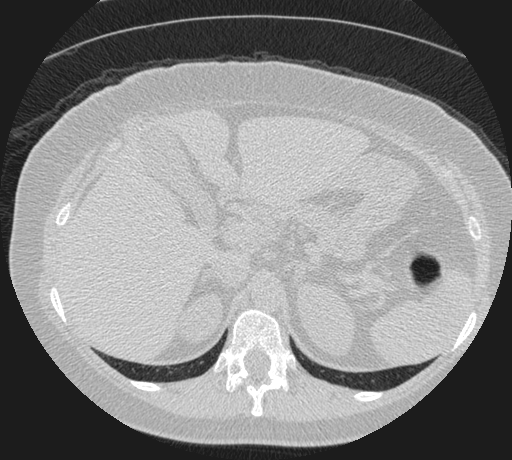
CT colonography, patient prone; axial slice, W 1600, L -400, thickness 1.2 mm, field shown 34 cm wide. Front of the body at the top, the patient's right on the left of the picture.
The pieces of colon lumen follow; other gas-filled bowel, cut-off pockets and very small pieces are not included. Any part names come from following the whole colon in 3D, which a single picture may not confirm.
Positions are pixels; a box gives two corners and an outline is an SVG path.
The slice lies about 14 cm above the iliac crests. Colon lumen: one piece.
1. Left colic (splenic) flexure, on the patient's left: x1=412 y1=256 x2=438 y2=282; 1.4 cm wide; gas-filled, no fluid.